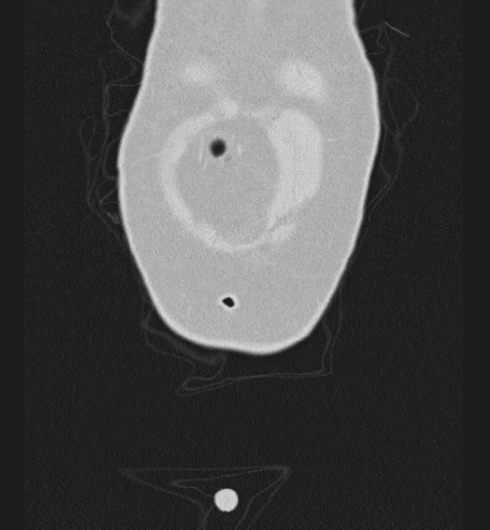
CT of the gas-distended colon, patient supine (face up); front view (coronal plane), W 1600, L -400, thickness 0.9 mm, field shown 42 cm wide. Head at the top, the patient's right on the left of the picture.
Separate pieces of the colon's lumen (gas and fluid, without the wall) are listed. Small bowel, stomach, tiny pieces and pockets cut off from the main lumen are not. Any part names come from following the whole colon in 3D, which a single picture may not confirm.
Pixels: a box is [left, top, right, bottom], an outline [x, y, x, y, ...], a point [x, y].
The open lumen of the colon shows in one place.
1. Transverse colon, on the patient's right: [213, 142, 223, 154]; 0.8 cm wide; gas only.